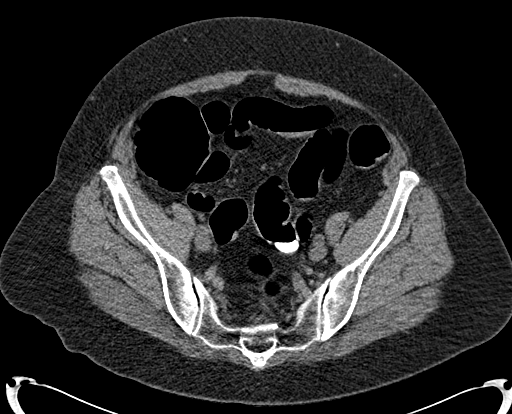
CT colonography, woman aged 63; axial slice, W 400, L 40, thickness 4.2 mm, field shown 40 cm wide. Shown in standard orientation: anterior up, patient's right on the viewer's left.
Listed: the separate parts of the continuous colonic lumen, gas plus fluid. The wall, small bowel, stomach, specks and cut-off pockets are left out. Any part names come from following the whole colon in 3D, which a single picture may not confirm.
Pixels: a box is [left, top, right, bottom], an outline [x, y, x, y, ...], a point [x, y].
Position: supine (face up), as the fluid layers on the posterior side.
The slice lies about 7 cm below the top of the iliac crests. Colon lumen: 6 pieces.
1. Cecum, on the patient's right: [136, 98, 207, 190]; 5.2 cm wide; filled with gas.
2. Sigmoid colon, near the midline: outline [231, 200, 240, 201, 244, 205, 246, 217, 239, 226, 231, 229, 229, 238, 222, 242, 217, 239, 210, 220, 216, 210, 224, 202]; 2.1 cm wide; gas-filled, no fluid.
3. Sigmoid colon, near the midline: outline [268, 185, 281, 193, 282, 197, 279, 201, 288, 207, 287, 215, 279, 222, 279, 225, 284, 228, 290, 225, 293, 239, 296, 240, 294, 250, 283, 251, 277, 248, 270, 242, 273, 239, 263, 234, 255, 218, 257, 195, 261, 189]; 2.3 cm wide; 15% of it is fluid, contrast-tagged, about 700 HU, up to 10 mm deep, fluid at [270, 239, 296, 251].
4. Sigmoid colon, near the midline: [254, 260, 265, 268]; 0.6 cm wide; filled with gas.
5. Sigmoid colon, on the patient's left: [298, 219, 310, 240]; 0.8 cm wide; gas only.
6. Sigmoid colon, on the patient's left: [351, 127, 388, 164]; 2.2 cm wide; no fluid.